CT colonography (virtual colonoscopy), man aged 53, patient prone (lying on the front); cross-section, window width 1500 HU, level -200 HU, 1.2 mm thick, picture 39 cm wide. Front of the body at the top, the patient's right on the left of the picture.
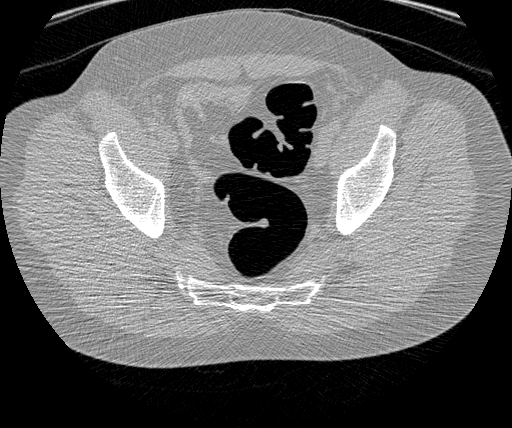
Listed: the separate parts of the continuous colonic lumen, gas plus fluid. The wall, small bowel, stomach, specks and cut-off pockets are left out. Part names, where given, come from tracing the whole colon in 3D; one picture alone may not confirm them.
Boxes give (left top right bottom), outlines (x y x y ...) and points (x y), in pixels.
Level: about 11 cm below the iliac crests. 2 separate pieces of colon lumen.
1. Loop of colon, near the midline: outline (236 173 286 188 298 197 306 214 304 232 295 248 266 272 252 276 243 275 236 268 229 244 241 229 264 229 270 224 266 217 253 221 239 219 230 209 230 195 227 192 220 198 216 194 217 180); 3.5 cm wide; gas only.
2. Loop of colon, near the midline: outline (289 81 306 82 312 98 300 106 313 105 316 115 310 127 297 129 301 133 309 131 312 136 310 142 304 144 310 151 303 169 297 174 277 177 258 169 257 162 245 167 231 149 229 133 246 118 254 118 262 126 251 133 253 139 267 130 278 142 279 152 284 146 292 150 293 145 277 124 284 116 272 112 266 103 272 89); 2.3 cm wide; gas only.